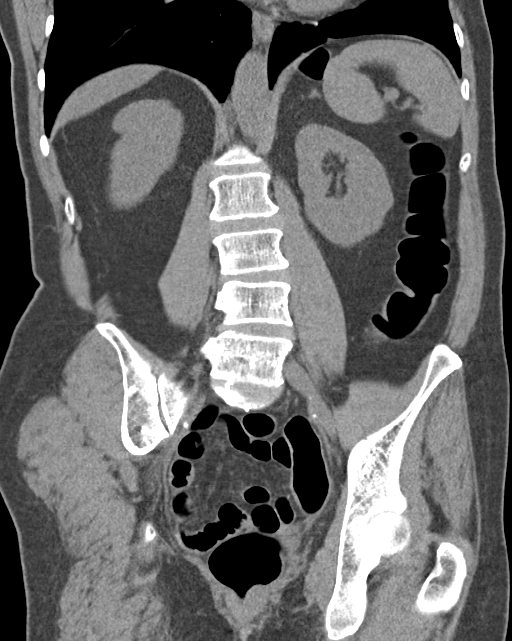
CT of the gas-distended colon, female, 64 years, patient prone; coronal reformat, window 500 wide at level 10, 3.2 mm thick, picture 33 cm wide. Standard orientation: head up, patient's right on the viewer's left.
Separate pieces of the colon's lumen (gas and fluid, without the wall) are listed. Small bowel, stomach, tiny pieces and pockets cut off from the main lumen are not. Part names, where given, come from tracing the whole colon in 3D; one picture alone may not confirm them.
Boxes give (left top right bottom), outlines (x y x y ...) and points (x y), in pixels.
The open lumen of the colon shows in 6 places.
1. Rectum, near the midline: (210 536 279 594); 3.1 cm wide; gas-filled, no fluid.
2. Sigmoid colon, near the midline: (244 415 272 434); 1.2 cm wide; gas-filled, no fluid.
3. Sigmoid colon, on the patient's left: outline (296 417 301 417 306 422 318 442 326 480 323 499 313 510 305 508 294 485 295 449 286 433 286 427); 2.0 cm wide; filled with gas.
4. Descending colon, on the patient's left: outline (433 211 438 214 437 240 447 251 447 259 440 265 445 278 440 288 429 295 415 323 403 333 394 334 375 320 391 325 389 304 394 295 402 294 412 300 417 298 417 292 398 274 398 262 402 258 399 246 405 240 422 239 426 235 421 231 409 231 410 217); 2.7 cm wide; gas-filled, no fluid.
5. Descending colon, on the patient's left: (411 175 443 210); 2.0 cm wide; no fluid.
6. Descending colon near the left colic (splenic) flexure, on the patient's left: (412 145 442 173); 1.6 cm wide; gas only.